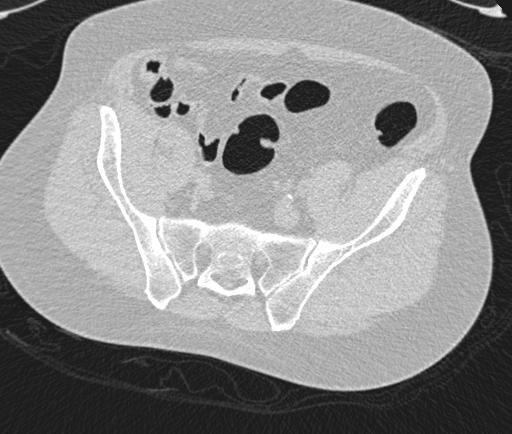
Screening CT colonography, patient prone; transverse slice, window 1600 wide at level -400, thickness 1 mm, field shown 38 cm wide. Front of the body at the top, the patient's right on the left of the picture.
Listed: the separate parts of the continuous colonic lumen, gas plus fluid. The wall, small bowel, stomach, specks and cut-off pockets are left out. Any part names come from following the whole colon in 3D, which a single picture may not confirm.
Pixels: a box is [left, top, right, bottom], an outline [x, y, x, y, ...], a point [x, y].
Level: about 6 cm below the top of the iliac crests. The open lumen of the colon shows in 3 places.
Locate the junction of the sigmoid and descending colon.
On the patient's left, [375, 102, 416, 145], 2.4 cm wide, gas only.
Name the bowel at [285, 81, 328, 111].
Sigmoid colon, 2.1 cm wide, filled with gas.
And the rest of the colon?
Sigmoid colon, near the midline, [223, 115, 278, 173], 2.8 cm wide, gas only.
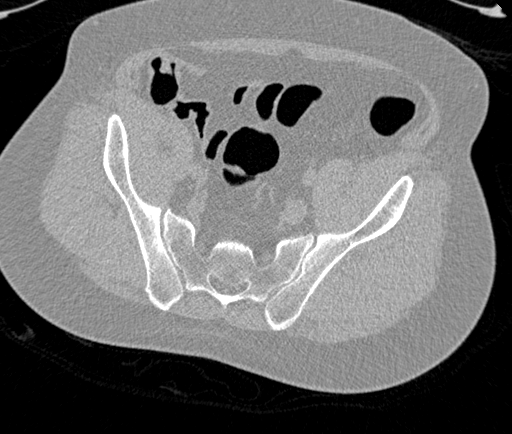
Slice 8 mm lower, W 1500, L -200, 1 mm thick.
Colon lumen: 4 pieces.
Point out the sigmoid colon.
Near the midline, [224, 127, 278, 174], 3.0 cm wide, gas-filled, no fluid; sigmoid colon near the rectum, near the midline, [224, 170, 248, 183], 0.6 cm wide, filled with gas; on the patient's left, outline [297, 85, 315, 87, 320, 91, 320, 94, 309, 103, 292, 125, 284, 124, 277, 116, 278, 105, 286, 90], 1.9 cm wide, no fluid.
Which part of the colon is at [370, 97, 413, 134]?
Junction of the sigmoid and descending colon, 2.5 cm wide, gas only.
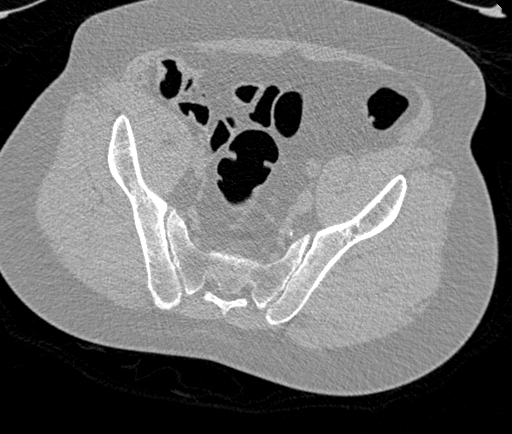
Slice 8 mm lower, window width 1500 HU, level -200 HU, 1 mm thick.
3 separate pieces of colon lumen.
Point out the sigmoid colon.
Sigmoid colon near the rectum, near the midline, outline [251, 130, 262, 131, 272, 139, 277, 149, 277, 158, 273, 162, 268, 159, 262, 161, 262, 167, 268, 168, 269, 171, 264, 180, 250, 190, 248, 196, 239, 201, 230, 201, 218, 185, 219, 180, 223, 181, 218, 166, 222, 159, 233, 162, 237, 159, 237, 153, 230, 149, 230, 145, 238, 135], 2.5 cm wide, gas-filled, no fluid; on the patient's left, [274, 92, 301, 136], 1.9 cm wide, gas only; sigmoid colon near the descending colon, on the patient's left, [368, 88, 407, 128], 2.4 cm wide, gas only.